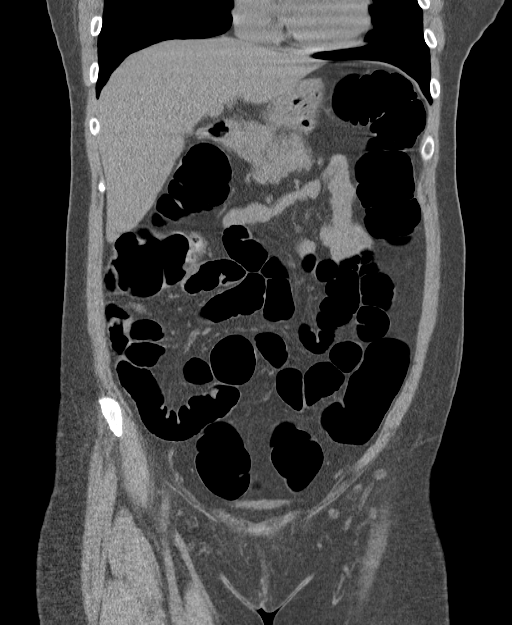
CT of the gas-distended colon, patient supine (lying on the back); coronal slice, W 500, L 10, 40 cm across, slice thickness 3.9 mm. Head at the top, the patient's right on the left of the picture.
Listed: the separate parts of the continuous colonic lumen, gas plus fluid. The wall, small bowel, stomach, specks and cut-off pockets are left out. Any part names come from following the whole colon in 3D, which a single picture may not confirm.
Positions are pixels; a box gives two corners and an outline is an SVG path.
The open lumen of the colon shows in 10 places.
Cecum near the ascending colon, on the patient's right, at outline M128 233L132 234L136 247L145 246L150 239H156L162 250L164 242L171 237L181 236L186 239L187 249L183 262L179 265L184 272L182 276L174 282L168 281L162 250L161 279L157 290L145 295L139 294L129 283L125 282L122 287L121 273L114 263L120 258L116 242Z: 3.1 cm wide, no fluid. Ascending colon, on the patient's right, at outline M163 196H168L174 202L181 211L180 214H177L175 217H169L168 215L161 212L158 208V204Z: 1.3 cm wide, no fluid. Ascending colon near the right colic (hepatic) flexure, on the patient's right, at x1=169 y1=145 x2=230 y2=210: 3.3 cm wide, no fluid. Sigmoid colon, on the patient's right, at x1=197 y1=425 x2=249 y2=497: 3.3 cm wide, filled with gas. Sigmoid colon, near the midline, at x1=211 y1=337 x2=254 y2=383: 3.3 cm wide, no fluid. Sigmoid colon, on the patient's left, at x1=272 y1=425 x2=321 y2=488: 3.2 cm wide, gas only. Transverse colon, on the patient's left, at x1=316 y1=263 x2=334 y2=278: 1.2 cm wide, filled with gas. Sigmoid colon near the descending colon, on the patient's left, at outline M383 339L398 342L405 348L407 363L400 385L366 440H335L327 427L326 412L336 403L341 410L348 409L345 397L350 378L364 363L368 347Z: 3.5 cm wide, gas only. Left colic (splenic) flexure, on the patient's left, at x1=334 y1=72 x2=424 y2=148: 3.0 cm wide, filled with gas. Descending colon, on the patient's left, at x1=356 y1=151 x2=419 y2=236: 3.9 cm wide, no fluid.